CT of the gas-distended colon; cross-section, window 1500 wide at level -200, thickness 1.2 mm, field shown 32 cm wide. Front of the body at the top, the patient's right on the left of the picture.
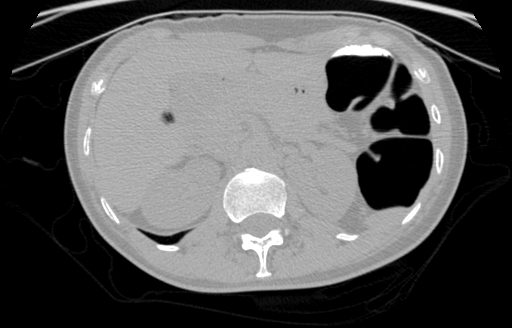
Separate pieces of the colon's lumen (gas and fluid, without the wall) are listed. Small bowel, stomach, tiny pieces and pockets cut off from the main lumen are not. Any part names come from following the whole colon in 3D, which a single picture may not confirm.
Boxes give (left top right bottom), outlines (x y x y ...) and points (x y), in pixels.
Position: prone, as the fluid layers on the front side.
Level: about 12 cm above the iliac crests. The open lumen of the colon shows in 3 places.
1. Transverse colon near the left colic (splenic) flexure, on the patient's left: (326 45 391 110); 3.1 cm wide; about 15% fluid, tagged bright, near 760 HU, up to 9 mm deep, fluid at (330 45 390 59).
2. Descending colon running into the left colic (splenic) flexure, on the patient's left: (357 138 432 208); 3.2 cm wide; no fluid.
3. Transverse colon, on the patient's left: outline (400 65 407 70 410 81 398 99 403 101 415 95 422 101 429 122 428 131 425 134 404 133 397 127 378 130 373 127 371 122 372 116 378 109 384 107 393 110 396 107 393 83); 2.1 cm wide; gas-filled, no fluid.
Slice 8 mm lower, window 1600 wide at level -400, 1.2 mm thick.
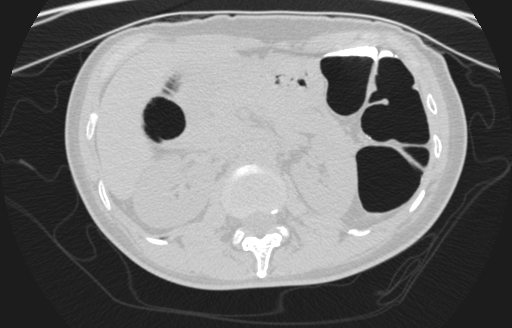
The open lumen of the colon shows in 4 places.
1. Hepatic flexure, on the patient's right: (144 98 184 141); 2.3 cm wide; filled with gas.
2. Transverse colon, on the patient's left: outline (364 46 396 55 411 75 411 88 418 94 427 124 425 142 399 141 393 137 377 140 363 130 365 110 389 104 386 97 369 101 378 90 378 59 370 64 363 101 355 111 341 114 329 105 329 81 321 68 323 56); 2.6 cm wide; 10% of it is fluid, tagged (1360 HU), up to 10 mm deep, fluid at (323 46 397 61).
3. Descending colon near the left colic (splenic) flexure, on the patient's left: (356 147 421 211); 3.5 cm wide; filled with gas.
4. Descending colon running into the left colic (splenic) flexure, on the patient's left: (405 147 428 165); 0.8 cm wide; filled with gas.
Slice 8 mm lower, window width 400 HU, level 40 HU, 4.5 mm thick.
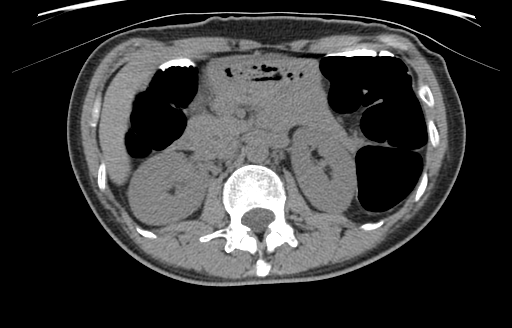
Colon lumen: 5 pieces.
1. Hepatic flexure, on the patient's right: (129 134 147 155); 0.8 cm wide; no fluid.
2. Hepatic flexure, on the patient's right: (132 93 184 148); 2.5 cm wide; gas only.
3. Hepatic flexure, on the patient's right: (154 61 195 106); 2.3 cm wide; 20% of it is fluid, contrast-tagged, about 660 HU, up to 9 mm deep, fluid at (160 61 191 74).
4. Transverse colon, on the patient's left: outline (360 50 388 52 405 67 409 95 417 102 424 125 425 138 418 146 394 144 387 135 382 140 373 139 364 132 365 112 385 102 379 96 364 104 371 91 366 86 358 88 360 99 353 109 341 111 332 105 333 82 322 71 322 61 331 53); 2.7 cm wide; about 5% fluid, tagged bright, near 920 HU, up to 6 mm deep, fluid at (337 50 393 58).
5. Descending colon, on the patient's left: (356 147 420 209); 3.4 cm wide; no fluid.